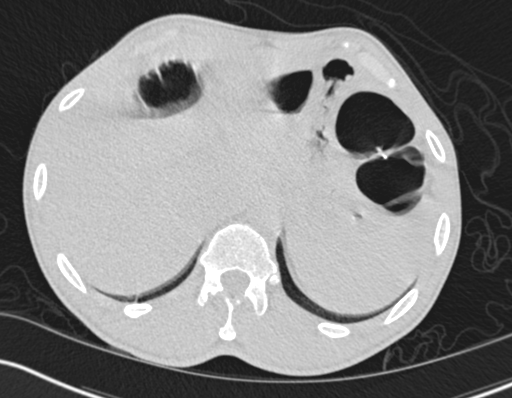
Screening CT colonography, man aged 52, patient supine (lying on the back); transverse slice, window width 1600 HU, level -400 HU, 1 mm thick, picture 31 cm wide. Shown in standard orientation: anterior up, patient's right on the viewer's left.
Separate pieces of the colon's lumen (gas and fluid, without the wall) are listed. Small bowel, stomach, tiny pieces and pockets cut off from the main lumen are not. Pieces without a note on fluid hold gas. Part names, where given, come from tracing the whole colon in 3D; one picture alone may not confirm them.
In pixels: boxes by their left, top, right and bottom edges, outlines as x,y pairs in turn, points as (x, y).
Level: about 16 cm above the top of the iliac crests. Colon lumen: 4 pieces.
Hepatic flexure, on the patient's right, at outline (177,63,183,64,193,74,195,82,190,87,188,95,185,98,168,101,157,106,147,102,143,97,141,82,152,80,152,75,156,75,163,86,165,82,161,70,164,70,165,67,170,68,171,64): 1.7 cm wide. Left colic (splenic) flexure, on the patient's left, at (l=336, t=92, r=413, b=152): 3.4 cm wide. Left colic (splenic) flexure, on the patient's left, at (l=357, t=154, r=423, b=204): 2.6 cm wide. Descending colon near the left colic (splenic) flexure, on the patient's left, at (l=386, t=201, r=410, b=211): 0.5 cm wide.